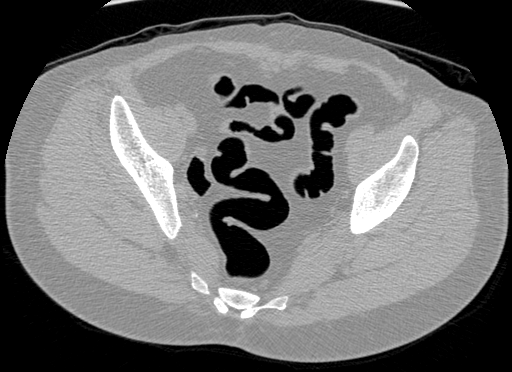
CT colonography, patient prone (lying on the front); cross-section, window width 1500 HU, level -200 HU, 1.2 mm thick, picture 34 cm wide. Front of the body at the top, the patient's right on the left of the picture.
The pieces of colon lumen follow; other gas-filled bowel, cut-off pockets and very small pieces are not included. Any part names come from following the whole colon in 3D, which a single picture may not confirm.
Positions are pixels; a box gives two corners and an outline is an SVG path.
The slice lies about 9 cm below the iliac crests. 2 separate pieces of colon lumen.
1. Sigmoid colon near the rectum, near the midline: outline M229 138L241 141L246 160L228 176L234 178L251 168L265 172L288 207L286 217L266 229L231 215L220 219L229 227L247 232L266 251L268 265L254 276L229 273L227 255L211 221L210 213L219 202L240 198L268 202L272 196L215 178L212 161L223 154L218 147Z; 2.5 cm wide; filled with gas.
2. Sigmoid colon, on the patient's left: outline M337 95L347 96L354 104L355 110L346 113L343 123L338 126L323 121L319 127L321 131L332 135V146L329 150L318 151L324 156L331 157L332 184L326 191L320 188L318 195L314 197L309 196L308 190L304 187L303 196L296 190L295 182L300 175L309 176L315 169L312 155L315 150L310 123L312 115L322 104L327 103L329 98Z; 1.5 cm wide; no fluid.
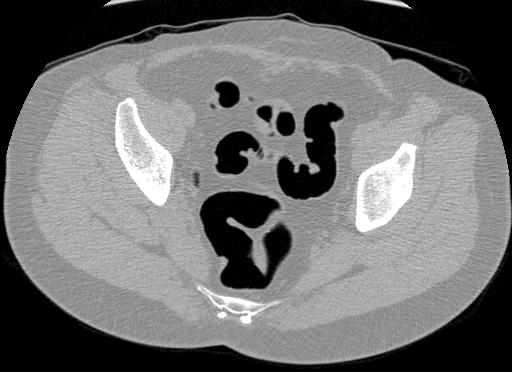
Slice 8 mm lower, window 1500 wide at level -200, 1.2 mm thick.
Colon lumen: 3 pieces.
1. Stretch from the rectum to the sigmoid colon, near the midline: outline M225 192L265 196L277 203L255 227L232 216L225 219L229 226L241 230L250 239L245 256L264 277L270 263L265 237L279 226L287 231V251L264 287H233L222 282L221 275L229 258L217 253L200 213L208 198Z; 2.1 cm wide; gas only.
2. Sigmoid colon, near the midline: x1=216 y1=132 x2=258 y2=173; 1.5 cm wide; gas only.
3. Sigmoid colon, on the patient's left: outline M329 103L342 112L336 120L328 123L334 137L332 154L335 174L332 183L327 190L314 196L300 198L288 195L279 182L278 164L286 158L293 165L294 173L300 171V165L307 166L310 175L320 171V166L308 156L306 144L314 140L305 134V117L312 107L327 106Z; 1.7 cm wide; filled with gas.
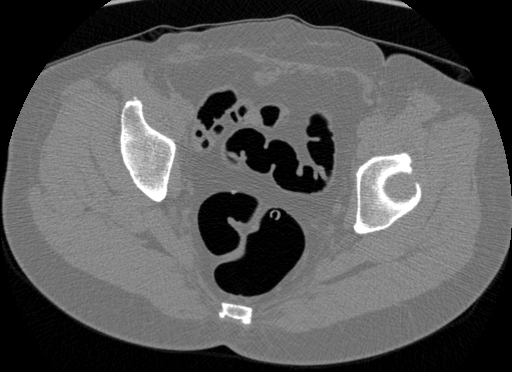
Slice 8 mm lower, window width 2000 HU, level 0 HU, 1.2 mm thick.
4 separate pieces of colon lumen.
1. Sigmoid colon near the rectum, near the midline: x1=198 y1=193 x2=256 y2=254; 2.0 cm wide; gas only.
2. Rectum near the sigmoid colon, near the midline: outline M270 209V218L275 212L273 218L278 220L281 212L277 209H280L299 226L304 242L300 256L277 283L264 292L244 295L224 290L216 281L215 270L219 265L245 255L249 234L259 230Z; 3.3 cm wide; filled with gas.
3. Sigmoid colon, on the patient's left: outline M248 128L262 135V147L265 150L269 143L275 140L291 147L297 161L295 174L301 177L303 168L310 167L313 179L317 180L319 176L323 181L321 189L305 192L284 188L273 176L276 168L274 162L267 171L261 172L248 165L244 149L239 151V155L227 149L228 140L239 130Z; 1.5 cm wide; gas-filled, no fluid.
4. Sigmoid colon, on the patient's left: outline M314 115H318L324 120L325 126L331 134L329 137L333 145V152L332 165L329 172H326V168L323 165L316 163L308 148L307 144L310 141L318 142L321 140L319 136H310L307 132V129L311 124V118Z; 1.4 cm wide; no fluid.